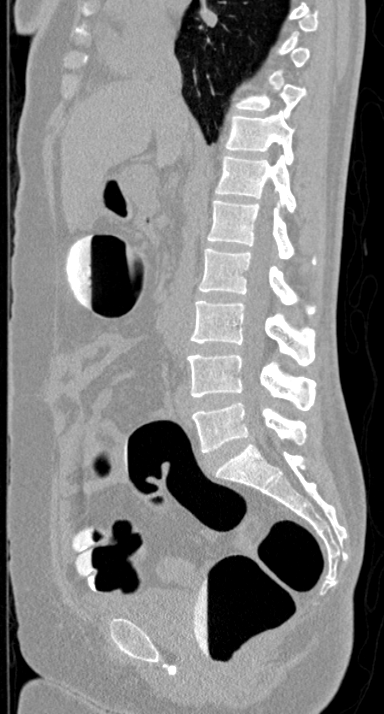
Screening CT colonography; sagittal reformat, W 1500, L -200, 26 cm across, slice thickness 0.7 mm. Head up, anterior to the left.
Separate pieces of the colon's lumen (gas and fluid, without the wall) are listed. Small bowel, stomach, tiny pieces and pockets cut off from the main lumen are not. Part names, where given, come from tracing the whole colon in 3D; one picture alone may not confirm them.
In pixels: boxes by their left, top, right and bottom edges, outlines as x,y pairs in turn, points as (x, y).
Patient prone: fluid settles along the anterior wall.
The plane lies in the midline. 7 separate pieces of colon lumen.
Transverse colon at (l=65, t=236, r=141, b=316): 4.1 cm wide, fluid fills about 35%, tagged bright, near 560 HU, up to 19 mm deep, fluid at (l=65, t=236, r=93, b=311). Cecum at (l=72, t=529, r=100, b=542): 0.9 cm wide, about 85% fluid, tagged (490 HU), up to 15 mm deep, fluid at (l=72, t=529, r=94, b=542). Cecum at outline (117,521,127,521,130,532,133,535,137,533,140,538,139,546,125,559,135,572,138,582,136,588,126,593,120,587,93,590,88,584,89,576,77,569,77,557,84,553,86,548,116,544,118,542,114,538,113,526): 2.7 cm wide, fluid fills about 20%, tagged bright, near 490 HU, up to 14 mm deep, fluid at (l=76, t=548, r=96, b=590). Sigmoid colon at (l=96, t=459, r=109, b=475): 0.7 cm wide, no fluid. Sigmoid colon at outline (154,421,178,425,203,475,242,498,245,512,231,529,210,528,176,499,167,487,171,465,168,460,161,462,159,478,149,475,144,479,155,485,155,490,145,493,136,487,125,470,124,443,139,427): 2.8 cm wide, a little fluid, tagged (330 HU), up to 3 mm deep, fluid at (l=124, t=443, r=128, b=465). Rectum at outline (237,555,255,562,286,591,294,612,273,628,247,638,228,659,216,659,207,656,197,641,197,602,203,583,209,583,212,568,225,557): 4.9 cm wide, about 10% fluid, contrast-tagged, about 400 HU, up to 11 mm deep, fluid at (l=194, t=584, r=210, b=656). Upper rectum or lowest sigmoid colon at (l=258, t=521, r=322, b=590): 3.5 cm wide, filled with gas.